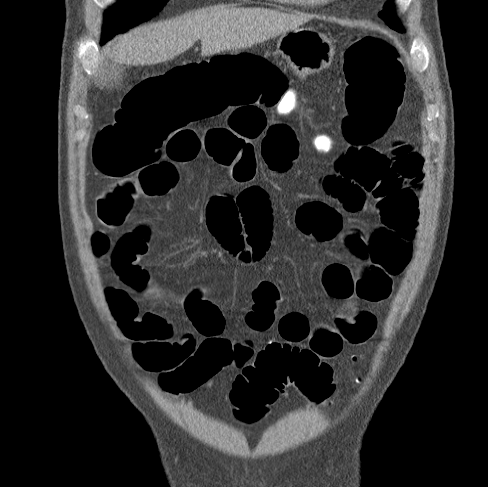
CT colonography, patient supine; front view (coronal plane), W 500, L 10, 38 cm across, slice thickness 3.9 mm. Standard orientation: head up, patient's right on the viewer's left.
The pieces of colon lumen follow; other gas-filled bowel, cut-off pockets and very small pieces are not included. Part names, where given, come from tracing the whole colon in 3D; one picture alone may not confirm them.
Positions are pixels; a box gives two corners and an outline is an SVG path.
3 separate pieces of colon lumen.
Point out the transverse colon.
On the patient's right, outline M243 54L265 61L279 73L285 87L276 101L261 100L265 92L261 90L253 101L228 102L217 113L189 119L159 138L160 144L152 148V156L158 157L155 160L124 174L107 173L95 163L98 136L108 127L118 128L116 125L121 123L116 114L125 108L123 100L136 86L187 65L209 64L221 56Z, 4.3 cm wide, gas-filled; some tagged residue lies along the wall; on the patient's left, x1=343 y1=38 x2=404 y2=142, 4.0 cm wide, gas-filled, no fluid.
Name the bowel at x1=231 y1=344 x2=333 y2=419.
Sigmoid colon, 2.5 cm wide, gas only.